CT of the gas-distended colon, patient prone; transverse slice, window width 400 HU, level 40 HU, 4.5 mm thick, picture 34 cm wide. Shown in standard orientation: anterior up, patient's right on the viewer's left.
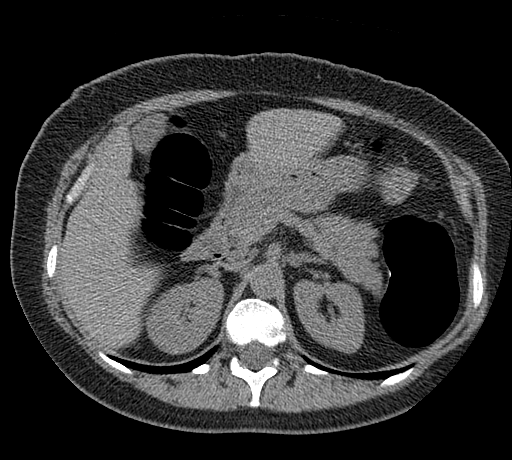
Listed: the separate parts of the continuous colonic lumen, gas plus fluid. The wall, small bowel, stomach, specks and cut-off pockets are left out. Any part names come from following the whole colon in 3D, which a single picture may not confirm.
Pixels: a box is [left, top, right, bottom], an outline [x, y, x, y, ...], a point [x, y].
Height: about 12 cm above the top of the iliac crests. Colon lumen: 5 pieces.
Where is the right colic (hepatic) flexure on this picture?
On the patient's right, outline [148, 223, 157, 223, 162, 226, 182, 231, 186, 234, 187, 241, 180, 246, 167, 244, 159, 240, 152, 234, 147, 224], 1.1 cm wide, no fluid; on the patient's right, outline [152, 175, 159, 175, 173, 183, 196, 190, 201, 198, 197, 213, 195, 215, 189, 214, 153, 199, 149, 192, 151, 187, 149, 179], 1.6 cm wide, gas only; on the patient's right, outline [152, 205, 159, 206, 163, 209, 184, 216, 192, 220, 192, 223, 190, 225, 182, 225, 157, 217, 153, 217, 150, 214], 0.8 cm wide, no fluid; on the patient's right, [153, 135, 209, 187], 2.8 cm wide, filled with gas.
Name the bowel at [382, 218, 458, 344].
Splenic flexure, 4.6 cm wide, no fluid.
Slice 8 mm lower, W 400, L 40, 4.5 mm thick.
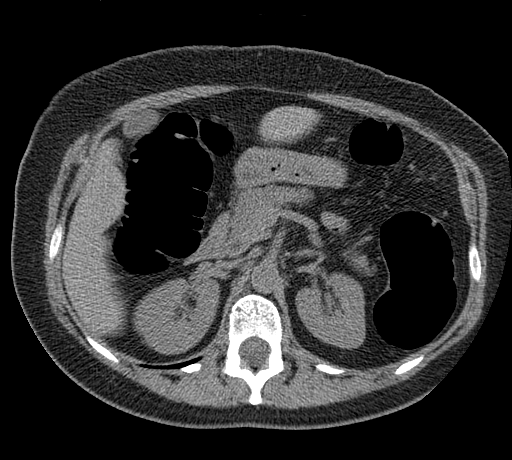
4 separate pieces of colon lumen.
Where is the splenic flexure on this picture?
On the patient's left, [375, 213, 454, 347], 4.0 cm wide, gas-filled, no fluid.
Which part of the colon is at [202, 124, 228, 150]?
Transverse colon, 1.3 cm wide, no fluid.
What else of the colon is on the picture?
Right colic (hepatic) flexure, on the patient's right, outline [172, 114, 189, 117, 195, 133, 174, 129, 167, 134, 179, 142, 195, 142, 211, 166, 206, 189, 187, 185, 206, 197, 201, 215, 188, 214, 201, 220, 199, 228, 188, 227, 197, 233, 198, 242, 189, 253, 174, 256, 146, 238, 150, 246, 145, 248, 162, 262, 134, 267, 118, 249, 126, 228, 124, 220, 131, 218, 128, 209, 132, 203, 128, 197, 134, 190, 130, 173, 132, 164, 140, 160, 133, 156, 142, 143, 161, 131, 161, 124], 3.9 cm wide, no fluid.
Transverse colon, on the patient's left, [351, 121, 401, 162], 2.3 cm wide, gas-filled, no fluid.
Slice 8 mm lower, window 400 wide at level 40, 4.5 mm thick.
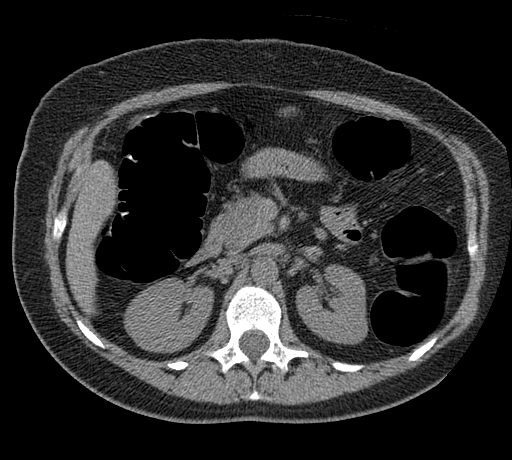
6 separate pieces of colon lumen.
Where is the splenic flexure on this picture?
Descending colon running into the splenic flexure, on the patient's left, [372, 293, 437, 343], 3.0 cm wide, no fluid; splenic flexure running into the transverse colon, on the patient's left, [383, 208, 453, 254], 2.6 cm wide, no fluid; on the patient's left, [401, 266, 442, 295], 1.8 cm wide, no fluid.
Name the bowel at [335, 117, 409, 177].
Transverse colon, 3.2 cm wide, no fluid.
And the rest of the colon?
Right colic (hepatic) flexure running into the ascending colon, on the patient's right, outline [176, 114, 191, 116, 194, 142, 183, 136, 179, 142, 185, 149, 199, 153, 208, 176, 206, 191, 199, 192, 205, 202, 202, 214, 196, 217, 201, 222, 198, 246, 186, 257, 166, 247, 176, 266, 149, 280, 132, 279, 120, 260, 114, 263, 124, 276, 109, 272, 99, 262, 99, 249, 114, 237, 116, 218, 125, 222, 131, 214, 128, 208, 120, 209, 120, 204, 128, 203, 120, 194, 130, 189, 121, 186, 121, 169, 125, 160, 134, 165, 140, 161, 131, 151, 126, 152, 127, 139, 139, 128, 144, 129, 148, 121], 4.7 cm wide, no fluid.
Transverse colon, near the midline, [198, 113, 241, 161], 2.6 cm wide, gas only.